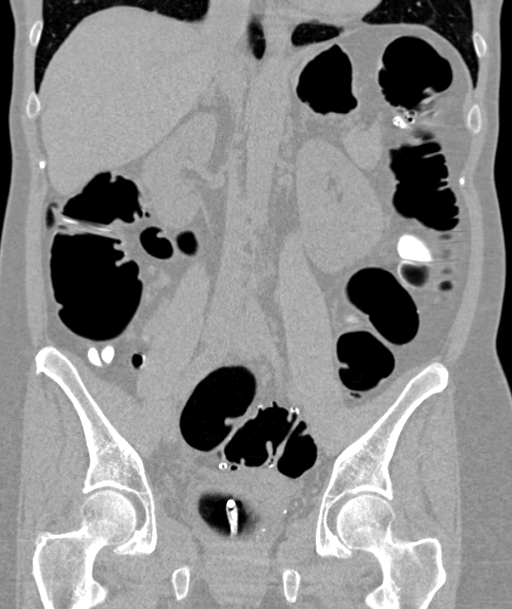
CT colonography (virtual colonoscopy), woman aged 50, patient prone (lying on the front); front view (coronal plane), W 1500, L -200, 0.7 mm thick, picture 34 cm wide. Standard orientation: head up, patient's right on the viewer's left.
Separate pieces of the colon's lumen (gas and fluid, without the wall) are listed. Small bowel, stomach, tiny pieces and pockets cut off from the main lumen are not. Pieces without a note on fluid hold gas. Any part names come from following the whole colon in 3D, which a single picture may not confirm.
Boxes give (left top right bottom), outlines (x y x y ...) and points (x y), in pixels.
The open lumen of the colon shows in 12 places.
| Part | Side | Place | Width | Content |
| --- | --- | --- | --- | --- |
| ascending colon | on the patient's right | (51 233 141 339) | 4.8 cm | gas |
| right colic (hepatic) flexure | on the patient's right | outline (102 173 109 173 108 181 111 184 117 180 117 176 132 182 137 191 136 201 141 215 135 209 132 213 133 220 126 221 115 217 106 224 73 218 63 213 70 199 82 193 89 182) | 2.7 cm | gas |
| sigmoid colon | on the patient's right | outline (223 367 244 368 253 377 254 393 243 414 223 419 224 426 230 429 219 443 208 450 197 449 182 434 182 412 197 385) | 3.2 cm | gas |
| rectum | - | outline (205 498 206 500 209 498 210 500 214 501 217 501 219 498 224 498 226 500 224 510 229 526 229 531 217 527 216 524 211 524 203 517 209 516 208 514 204 513 201 508 201 504 205 500) | 1.1 cm | gas, with bright residue at its wall |
| sigmoid colon | near the midline | outline (273 402 287 412 285 418 288 423 295 415 288 431 275 447 274 454 273 442 268 439 264 444 267 456 260 465 246 465 242 456 239 462 228 460 225 447 234 435 259 414 260 408 264 411 272 407) | 2.1 cm | gas |
| rectum | near the midline | (236 501 246 529) | 0.5 cm | gas, with bright residue at its wall |
| sigmoid colon | near the midline | outline (300 422 303 422 305 427 298 435 310 436 315 446 316 455 310 467 306 468 299 476 290 477 280 471 278 462 283 455 291 434) | 2.1 cm | gas |
| sigmoid-descending junction | on the patient's left | (337 332 393 389) | 2.7 cm | gas |
| sigmoid colon | on the patient's left | outline (364 269 389 272 409 295 418 321 416 331 408 341 391 342 377 330 370 315 350 299 348 284 357 272) | 3.0 cm | gas |
| descending colon running into the splenic flexure | on the patient's left | (379 36 451 108) | 3.4 cm | gas |
| transverse colon | on the patient's left | (391 142 457 230) | 2.7 cm | gas |
| descending colon | on the patient's left | (398 235 430 287) | 1.6 cm | both gas and fluid |